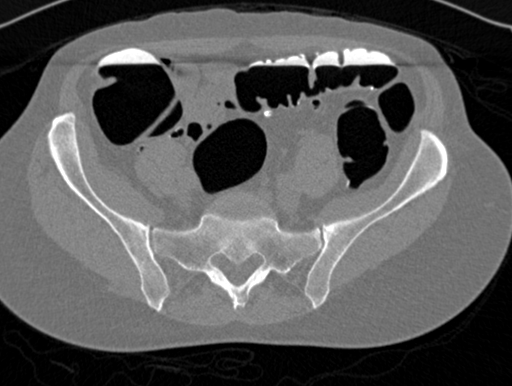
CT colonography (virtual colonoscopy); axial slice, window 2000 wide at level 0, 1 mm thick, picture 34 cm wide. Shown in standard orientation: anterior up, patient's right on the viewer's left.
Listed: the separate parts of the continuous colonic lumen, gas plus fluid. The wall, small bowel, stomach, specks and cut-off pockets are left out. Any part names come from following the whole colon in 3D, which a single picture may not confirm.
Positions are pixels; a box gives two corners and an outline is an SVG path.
The fluid lies against the anterior wall of the bowel, so the patient is prone (lying on the front).
Level: about 4 cm below the iliac crests. 6 separate pieces of colon lumen.
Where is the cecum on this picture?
On the patient's right, x1=93 y1=49 x2=173 y2=143, 3.7 cm wide, about 15% fluid, tagged bright, near 980 HU, up to 13 mm deep, fluid at x1=99 y1=49 x2=158 y2=68; on the patient's right, x1=151 y1=102 x2=181 y2=135, 0.6 cm wide, filled with gas.
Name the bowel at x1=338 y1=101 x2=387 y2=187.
Sigmoid-descending junction, 2.9 cm wide, gas-filled, no fluid.
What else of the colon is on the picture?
Sigmoid colon, near the midline, x1=194 y1=119 x2=265 y2=191, 3.8 cm wide, no fluid.
Sigmoid colon, on the patient's left, outline M358 48L388 56L396 69L395 75L376 87L362 85L357 73L347 85L325 86L309 95L301 90L295 104L290 93L285 95L287 105L279 102L273 107L266 97L259 95L254 98L259 105L257 110H247L240 104L235 77L247 73L252 63L303 54L310 64L306 78L311 90L318 79L317 54Z, 2.5 cm wide, about 30% fluid, tagged bright, near 980 HU, up to 14 mm deep, fluid at x1=315 y1=48 x2=393 y2=69 and x1=251 y1=54 x2=310 y2=69.
Sigmoid colon, on the patient's left, x1=379 y1=83 x2=413 y2=130, 2.1 cm wide, gas-filled, no fluid.